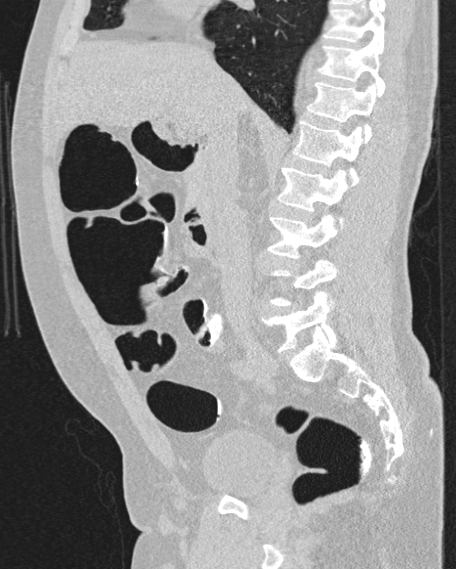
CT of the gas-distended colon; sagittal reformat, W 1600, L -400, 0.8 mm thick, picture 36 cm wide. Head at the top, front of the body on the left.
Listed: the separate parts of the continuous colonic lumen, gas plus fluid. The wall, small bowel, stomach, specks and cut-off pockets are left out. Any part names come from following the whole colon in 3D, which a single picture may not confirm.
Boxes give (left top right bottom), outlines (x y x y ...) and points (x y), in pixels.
Position: supine, as the fluid layers on the back side.
The plane lies 2 cm right of the midline. Colon lumen: 6 pieces.
| Part | Place | Width | Content |
| --- | --- | --- | --- |
| colonic loop | (59 125 136 211) | 5.6 cm | no fluid |
| colonic loop | (67 217 172 324) | 5.8 cm | under 5% fluid, near 120 HU, up to 9 mm deep, fluid at (161 227 172 256) |
| colonic loop | (116 331 175 370) | 2.1 cm | filled with gas |
| colonic loop | (147 381 217 431) | 3.4 cm | gas-filled; some tagged residue lies along the wall |
| colonic loop | (277 407 307 432) | 1.6 cm | filled with gas |
| colonic loop | (293 419 371 503) | 3.6 cm | 10% of it is fluid, tagged bright, near 500 HU, up to 11 mm deep, fluid at (358 439 371 474) |